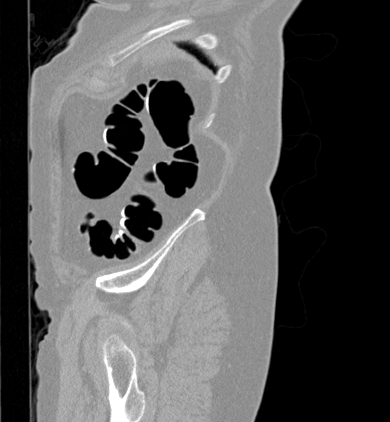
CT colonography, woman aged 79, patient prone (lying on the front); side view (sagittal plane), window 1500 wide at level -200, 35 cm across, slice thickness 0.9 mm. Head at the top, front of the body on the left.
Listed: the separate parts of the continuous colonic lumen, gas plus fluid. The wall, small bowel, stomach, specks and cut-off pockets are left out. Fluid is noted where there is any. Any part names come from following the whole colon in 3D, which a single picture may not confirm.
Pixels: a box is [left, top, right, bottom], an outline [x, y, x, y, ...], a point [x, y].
The plane lies 11 cm left of the midline. 9 separate pieces of colon lumen.
1. Transverse colon: [74, 151, 130, 198]; 3.0 cm wide.
2. Sigmoid-descending junction: outline [102, 220, 111, 228, 108, 238, 114, 245, 116, 244, 117, 239, 123, 243, 125, 242, 123, 234, 133, 243, 133, 250, 130, 247, 126, 247, 129, 254, 126, 257, 119, 258, 114, 253, 111, 257, 108, 257, 103, 254, 97, 255, 92, 251, 88, 227, 93, 227]; 1.8 cm wide; gas, with bright residue at its wall.
3. Left colic (splenic) flexure running into the transverse colon: outline [116, 104, 134, 114, 127, 113, 125, 115, 128, 118, 138, 120, 141, 125, 138, 128, 143, 135, 143, 143, 140, 149, 130, 151, 137, 156, 131, 165, 109, 149, 117, 149, 113, 143, 107, 140, 107, 131, 116, 126, 106, 124, 106, 119, 114, 112, 113, 108]; 2.6 cm wide; gas-filled; some tagged residue lies along the wall.
4. Left colic (splenic) flexure: outline [132, 91, 134, 91, 143, 101, 142, 108, 138, 111, 130, 108, 121, 101]; 1.4 cm wide; gas, with bright residue at its wall.
5. Sigmoid-descending junction: outline [134, 196, 143, 196, 149, 199, 153, 204, 151, 209, 160, 215, 161, 223, 157, 229, 150, 226, 146, 228, 153, 233, 152, 237, 147, 241, 132, 234, 125, 224, 125, 221, 130, 218, 125, 214, 126, 207, 129, 205, 137, 207, 140, 204, 132, 199]; 2.1 cm wide; gas-filled; some tagged residue lies along the wall.
6. Left colic (splenic) flexure: [137, 85, 146, 96]; 0.7 cm wide.
7. Descending colon running into the left colic (splenic) flexure: [149, 81, 193, 148]; 3.7 cm wide.
8. Descending colon: [156, 161, 197, 197]; 2.5 cm wide.
9. Descending colon: outline [191, 144, 197, 162, 174, 156, 176, 151, 182, 150]; 1.2 cm wide.